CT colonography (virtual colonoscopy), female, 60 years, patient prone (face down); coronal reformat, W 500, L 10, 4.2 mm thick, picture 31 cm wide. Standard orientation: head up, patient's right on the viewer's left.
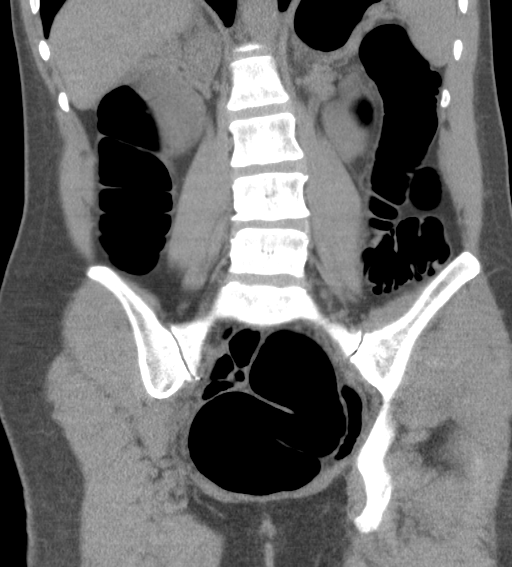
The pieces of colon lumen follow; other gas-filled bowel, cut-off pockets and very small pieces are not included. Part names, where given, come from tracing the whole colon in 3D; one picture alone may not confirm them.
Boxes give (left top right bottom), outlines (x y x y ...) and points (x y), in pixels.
The open lumen of the colon shows in 8 places.
1. Right colic (hepatic) flexure, on the patient's right: outline (121 88 128 89 146 121 151 139 149 146 108 134 100 126 102 122 99 114 101 104 110 93); 2.3 cm wide; gas-filled, no fluid.
2. Ascending colon near the right colic (hepatic) flexure, on the patient's right: (101 140 169 188); 2.2 cm wide; gas only.
3. Ascending colon, on the patient's right: (102 191 170 271); 2.4 cm wide; filled with gas.
4. Rectum near the sigmoid colon, across the midline: outline (282 334 305 340 323 355 333 376 343 429 335 436 334 446 319 454 277 434 271 435 277 446 317 463 315 473 301 485 267 493 228 489 205 474 194 461 190 447 193 424 207 404 228 394 250 396 273 410 298 417 298 411 258 393 251 383 261 351 270 338); 4.9 cm wide; gas-filled, no fluid.
5. Descending colon running into the splenic flexure, on the patient's left: outline (385 25 399 28 427 70 438 77 436 91 431 95 435 127 428 142 407 168 390 167 403 176 400 202 375 190 377 163 385 163 378 159 378 153 385 117 390 113 386 111 379 84 361 55 364 40); 3.1 cm wide; gas only.
6. Descending colon, on the patient's left: outline (409 219 415 220 414 236 417 239 421 239 425 234 424 225 429 222 428 220 436 221 441 229 440 246 433 259 427 256 423 259 423 270 417 260 408 259 406 264 410 275 402 282 397 282 397 277 392 275 388 287 385 276 382 275 378 283 370 275 374 267 371 255 387 237 390 237 390 250 398 257 401 250 398 227); 1.4 cm wide; no fluid.
7. Descending colon, on the patient's left: (372 201 394 216); 0.7 cm wide; no fluid.
8. Sigmoid colon, on the patient's left: (414 172 437 204); 1.3 cm wide; gas-filled, no fluid.